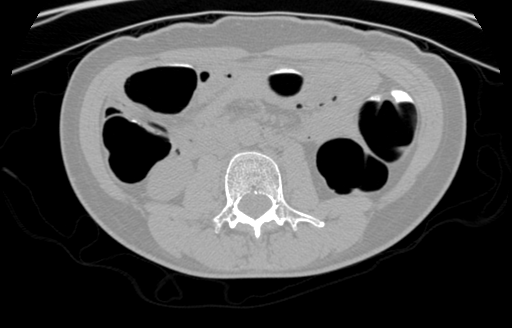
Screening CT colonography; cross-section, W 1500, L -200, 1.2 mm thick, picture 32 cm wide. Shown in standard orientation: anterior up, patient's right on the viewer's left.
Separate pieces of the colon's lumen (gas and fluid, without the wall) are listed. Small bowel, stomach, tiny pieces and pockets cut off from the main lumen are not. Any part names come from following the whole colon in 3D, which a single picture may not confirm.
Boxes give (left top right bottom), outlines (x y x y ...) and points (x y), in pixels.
Position: prone (lying on the front), as the fluid layers on the anterior side.
The slice lies about 6 cm above the top of the iliac crests. The open lumen of the colon shows in 5 places.
1. Ascending colon near the hepatic flexure, on the patient's right: outline (113 117 121 117 136 124 148 133 166 139 170 144 167 154 157 160 144 177 137 181 123 181 110 165 111 153 104 143 103 130 106 121); 2.9 cm wide; filled with gas.
2. Transverse colon running into the hepatic flexure, on the patient's right: (125 62 196 112); 3.0 cm wide; fluid fills about 5%, tagged bright, near 250 HU, up to 4 mm deep, fluid at (158 62 190 67).
3. Transverse colon, near the midline: (269 68 301 95); 1.7 cm wide; 20% of it is fluid, tagged (460 HU), up to 6 mm deep, fluid at (269 68 300 76).
4. Descending colon, on the patient's left: (317 139 387 193); 2.8 cm wide; filled with gas.
5. Transverse colon, on the patient's left: (359 90 413 161); 3.2 cm wide; 15% of it is fluid, tagged bright, near 770 HU, fluid at (369 90 412 105).